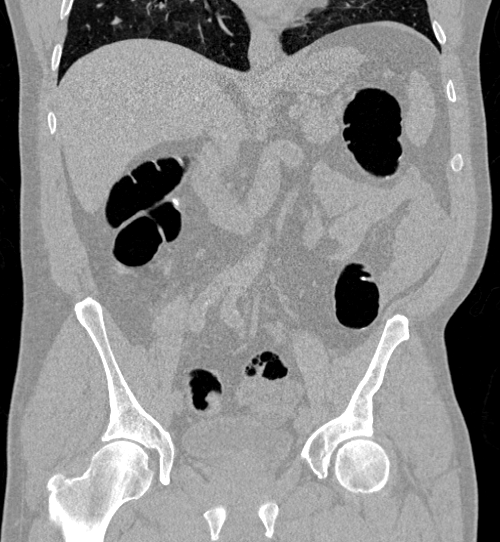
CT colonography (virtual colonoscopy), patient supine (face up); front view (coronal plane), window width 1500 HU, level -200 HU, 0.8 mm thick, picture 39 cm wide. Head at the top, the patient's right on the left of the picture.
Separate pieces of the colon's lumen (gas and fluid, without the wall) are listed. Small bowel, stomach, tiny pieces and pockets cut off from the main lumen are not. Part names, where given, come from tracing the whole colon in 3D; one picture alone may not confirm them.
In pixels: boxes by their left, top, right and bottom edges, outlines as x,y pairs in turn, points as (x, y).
5 separate pieces of colon lumen.
Ascending colon, on the patient's right, at outline (167,159,175,160,183,169,179,181,151,206,139,209,117,226,113,226,106,215,113,186,125,176,137,183,132,174,133,170,151,162,155,169,160,171,158,160): 2.6 cm wide, gas only. Ascending colon near the cecum, on the patient's right, at outline (167,202,179,213,180,225,177,235,167,241,162,226,157,222,156,229,161,242,150,259,138,265,128,265,120,261,114,253,119,233,140,217,154,219,149,212): 3.1 cm wide, gas, with bright residue at its wall. Rectosigmoid region at outline (199,370,210,373,219,383,220,390,210,389,206,393,203,398,206,403,206,406,203,409,197,408,195,406,193,401,193,387,190,383,194,377,193,372): 1.6 cm wide, gas-filled, no fluid. Junction of the sigmoid and descending colon, on the patient's left, at (l=335, t=264, r=378, b=327): 3.2 cm wide, filled with gas. Descending colon near the left colic (splenic) flexure, on the patient's left, at (l=343, t=88, r=401, b=175): 4.0 cm wide, gas-filled, no fluid.